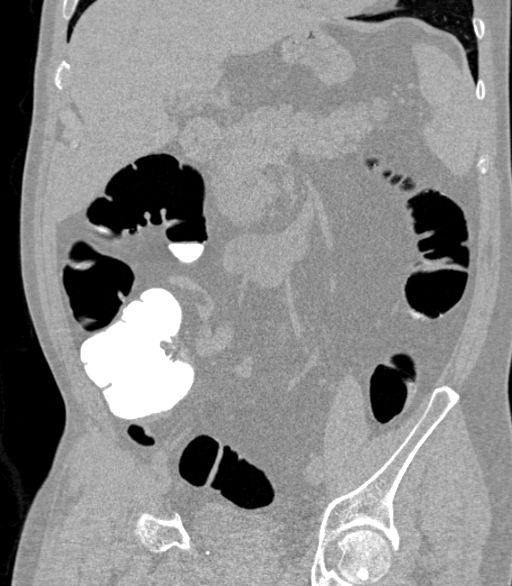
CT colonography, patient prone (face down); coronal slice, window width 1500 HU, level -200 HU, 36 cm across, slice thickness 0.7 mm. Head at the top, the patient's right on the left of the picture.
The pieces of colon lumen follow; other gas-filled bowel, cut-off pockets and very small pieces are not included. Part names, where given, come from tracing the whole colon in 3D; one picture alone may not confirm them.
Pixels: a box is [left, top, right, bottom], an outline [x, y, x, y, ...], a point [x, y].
The open lumen of the colon shows in 8 places.
Colon, on the patient's right, at outline [78, 242, 83, 242, 102, 256, 119, 260, 128, 266, 133, 277, 127, 294, 120, 290, 116, 292, 121, 303, 114, 316, 106, 325, 91, 330, 85, 328, 97, 320, 84, 316, 76, 319, 63, 279, 66, 266, 85, 271, 96, 262, 91, 258, 71, 257, 71, 251]: 3.4 cm wide, filled with gas. Colon, on the patient's right, at outline [151, 289, 170, 293, 180, 306, 181, 319, 172, 340, 160, 341, 140, 365, 181, 361, 191, 366, 193, 378, 185, 395, 173, 407, 142, 415, 124, 407, 115, 386, 87, 356, 84, 345, 119, 321, 124, 309]: 3.6 cm wide, filled with fluid, tagged (960 HU). Colon, on the patient's right, at outline [162, 154, 173, 157, 181, 171, 183, 166, 189, 166, 202, 180, 201, 216, 206, 238, 193, 240, 202, 249, 190, 262, 181, 261, 169, 246, 184, 241, 167, 236, 167, 230, 183, 220, 167, 219, 164, 207, 159, 209, 159, 224, 153, 224, 151, 213, 145, 210, 145, 225, 137, 222, 133, 233, 133, 227, 124, 227, 116, 234, 107, 226, 94, 224, 87, 215, 97, 199, 113, 200, 106, 187, 123, 168, 131, 165, 136, 171, 138, 159]: 3.6 cm wide, about 5% fluid, tagged bright, near 1080 HU, fluid at [169, 241, 202, 262]. Colon at [179, 436, 217, 485]: 2.3 cm wide, gas only. Colon, near the midline, at outline [226, 446, 235, 452, 238, 461, 243, 459, 262, 471, 272, 489, 273, 495, 269, 503, 255, 508, 245, 508, 228, 499, 222, 494, 220, 488, 212, 486]: 2.9 cm wide, filled with gas. Colon, on the patient's left, at outline [397, 355, 409, 358, 414, 374, 411, 377, 401, 378, 406, 393, 400, 411, 387, 421, 381, 422, 375, 417, 372, 408, 371, 378, 379, 365, 398, 370, 400, 368, 393, 360, 393, 357]: 2.5 cm wide, gas-filled, no fluid. Colon, on the patient's left, at [405, 269, 466, 317]: 2.9 cm wide, gas-filled, no fluid. Colon, on the patient's left, at outline [430, 190, 445, 196, 462, 212, 466, 238, 459, 244, 467, 249, 466, 266, 453, 262, 454, 259, 447, 255, 426, 257, 426, 254, 433, 253, 435, 249, 419, 248, 419, 241, 429, 238, 435, 231, 429, 229, 417, 233, 417, 221, 412, 215, 414, 209, 408, 201]: 2.6 cm wide, no fluid.